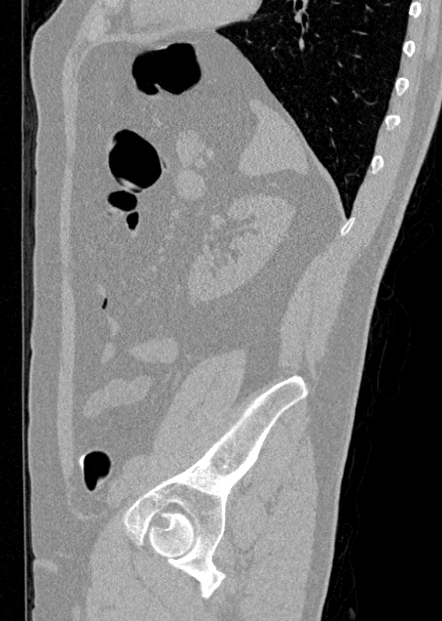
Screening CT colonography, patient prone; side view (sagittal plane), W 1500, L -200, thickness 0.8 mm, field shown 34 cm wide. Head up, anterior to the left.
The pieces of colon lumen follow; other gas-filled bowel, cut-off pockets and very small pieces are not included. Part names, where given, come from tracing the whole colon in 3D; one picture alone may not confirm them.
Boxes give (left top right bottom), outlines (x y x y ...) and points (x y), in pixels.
The plane lies 7 cm left of the midline. 3 separate pieces of colon lumen.
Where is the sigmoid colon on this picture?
Outline (93 452 104 454 109 461 109 466 104 476 99 476 95 482 94 487 92 489 89 489 85 481 85 469 80 467 79 460 82 455 87 455), 1.9 cm wide, 10% of it is fluid, tagged bright, near 580 HU, up to 6 mm deep, fluid at (79 455 86 468).
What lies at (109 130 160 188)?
Transverse colon, 3.4 cm wide, gas only.
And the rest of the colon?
Splenic flexure running into the transverse colon, (132 43 200 93), 3.5 cm wide, filled with gas.